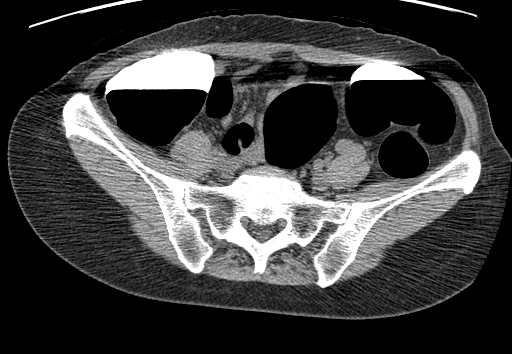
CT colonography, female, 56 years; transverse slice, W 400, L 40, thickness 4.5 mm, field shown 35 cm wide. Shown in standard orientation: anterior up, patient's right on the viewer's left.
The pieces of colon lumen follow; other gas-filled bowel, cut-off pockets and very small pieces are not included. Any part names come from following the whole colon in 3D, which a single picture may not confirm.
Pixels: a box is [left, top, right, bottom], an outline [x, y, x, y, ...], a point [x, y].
Patient prone (lying on the front): fluid settles along the front wall.
The slice lies about 4 cm below the top of the iliac crests. The open lumen of the colon shows in 4 places.
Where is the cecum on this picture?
On the patient's right, [107, 50, 207, 143], 5.3 cm wide, 50% of it is fluid, contrast-tagged, about 960 HU, up to 30 mm deep, fluid at [107, 50, 207, 94].
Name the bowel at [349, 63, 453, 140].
Transverse colon, 3.8 cm wide, fluid fills about 20%, contrast-tagged, about 1480 HU, up to 15 mm deep, fluid at [352, 63, 422, 84].
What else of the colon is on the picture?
Transverse colon, on the patient's left, [265, 85, 333, 166], 4.4 cm wide, gas only.
Junction of the sigmoid and descending colon, on the patient's left, [380, 134, 426, 176], 2.7 cm wide, no fluid.
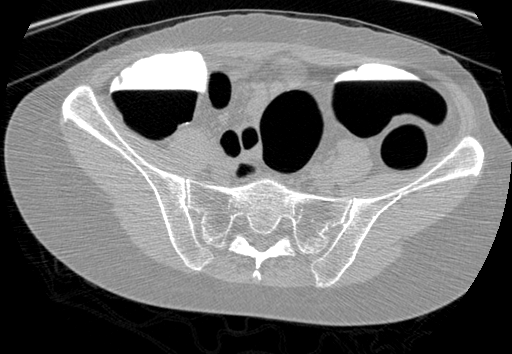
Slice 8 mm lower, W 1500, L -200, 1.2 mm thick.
The open lumen of the colon shows in 4 places.
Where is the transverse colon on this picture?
Near the midline, [260, 90, 322, 172], 4.2 cm wide, gas-filled, no fluid; on the patient's left, [333, 63, 445, 137], 4.2 cm wide, about 20% fluid, tagged (1120 HU), up to 15 mm deep, fluid at [335, 63, 418, 84].
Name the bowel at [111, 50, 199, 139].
Cecum, 5.1 cm wide, 50% of it is fluid, contrast-tagged, about 950 HU, up to 30 mm deep, fluid at [111, 50, 199, 93].
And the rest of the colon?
Junction of the sigmoid and descending colon, on the patient's left, [381, 125, 426, 169], 2.8 cm wide, filled with gas.
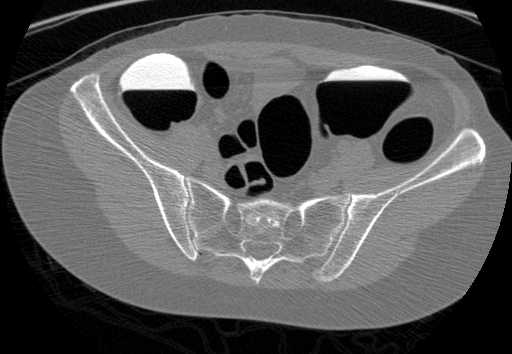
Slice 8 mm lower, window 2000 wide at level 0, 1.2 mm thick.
4 separate pieces of colon lumen.
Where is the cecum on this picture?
On the patient's right, [122, 53, 195, 129], 4.5 cm wide, about 50% fluid, contrast-tagged, about 960 HU, up to 27 mm deep, fluid at [122, 53, 193, 92].
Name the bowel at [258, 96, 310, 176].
Transverse colon, 3.5 cm wide, gas-filled, no fluid.
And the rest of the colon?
Transverse colon, on the patient's left, [317, 65, 409, 137], 4.5 cm wide, about 20% fluid, tagged (950 HU), up to 13 mm deep, fluid at [322, 65, 407, 83].
Junction of the sigmoid and descending colon, on the patient's left, [383, 118, 432, 161], 2.6 cm wide, gas only.